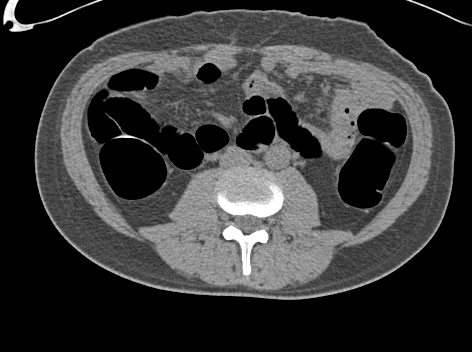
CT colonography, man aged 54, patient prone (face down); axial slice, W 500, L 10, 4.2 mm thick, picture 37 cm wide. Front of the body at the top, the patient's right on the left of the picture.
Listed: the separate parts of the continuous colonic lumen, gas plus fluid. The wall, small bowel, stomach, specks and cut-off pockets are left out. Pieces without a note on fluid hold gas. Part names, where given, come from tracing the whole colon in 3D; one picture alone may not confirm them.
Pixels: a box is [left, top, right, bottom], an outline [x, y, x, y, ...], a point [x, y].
Level: about 4 cm above the top of the iliac crests. The open lumen of the colon shows in 3 places.
1. Colonic loop, on the patient's right: [101, 139, 165, 197]; 4.3 cm wide; gas-filled; some tagged residue lies along the wall.
2. Colonic loop, on the patient's left: [339, 142, 392, 206]; 3.1 cm wide.
3. Colonic loop, on the patient's left: [358, 110, 404, 143]; 2.0 cm wide.
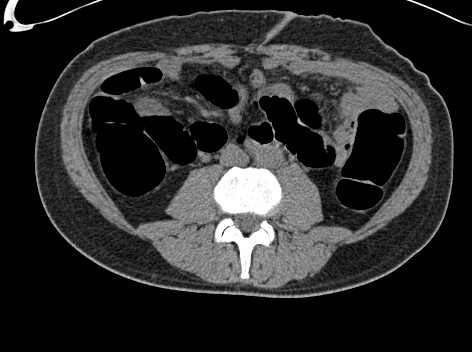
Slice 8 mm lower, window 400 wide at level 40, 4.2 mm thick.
The open lumen of the colon shows in 3 places.
1. Colonic loop, on the patient's right: [98, 125, 163, 193]; 3.6 cm wide.
2. Colonic loop, on the patient's left: [337, 180, 381, 208]; 1.9 cm wide.
3. Colonic loop, on the patient's left: [344, 111, 403, 183]; 3.5 cm wide.
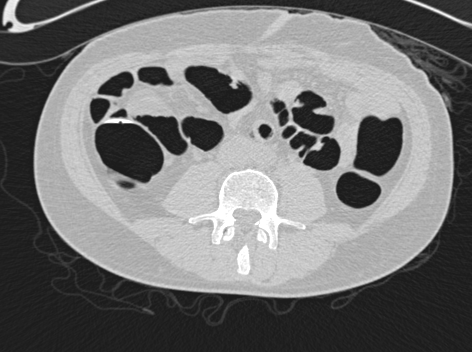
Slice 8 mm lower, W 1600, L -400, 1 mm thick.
3 separate pieces of colon lumen.
1. Colonic loop, on the patient's right: [95, 122, 162, 181]; 3.9 cm wide; gas-filled; some tagged residue lies along the wall.
2. Colonic loop, on the patient's left: [337, 172, 380, 207]; 2.4 cm wide.
3. Colonic loop, on the patient's left: [354, 117, 401, 175]; 3.4 cm wide.